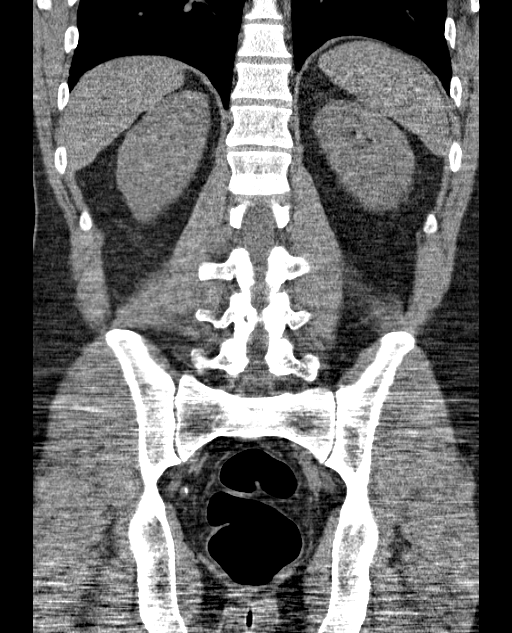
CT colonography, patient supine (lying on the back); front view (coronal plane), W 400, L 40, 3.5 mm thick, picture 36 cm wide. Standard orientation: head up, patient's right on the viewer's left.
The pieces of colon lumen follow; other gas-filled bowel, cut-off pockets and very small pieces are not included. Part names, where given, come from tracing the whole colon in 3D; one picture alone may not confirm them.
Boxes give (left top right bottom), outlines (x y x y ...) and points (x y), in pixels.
The open lumen of the colon shows in 2 places.
Rectum, near the midline, at (209 494 300 582): 4.6 cm wide, gas, with bright residue at its wall. Upper rectum or lowest sigmoid colon, near the midline, at (221 451 294 495): 2.1 cm wide, no fluid.